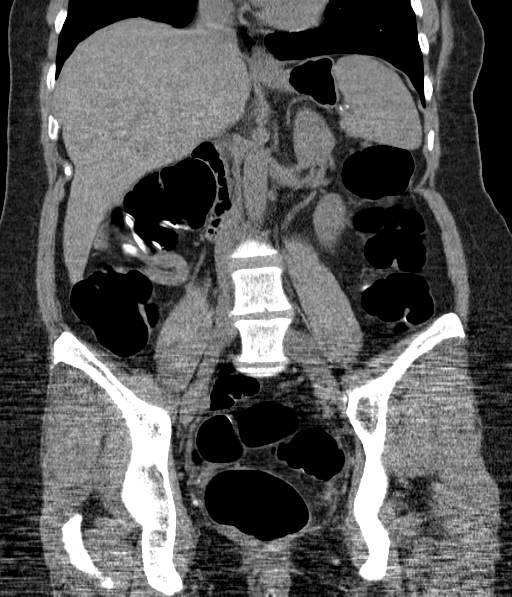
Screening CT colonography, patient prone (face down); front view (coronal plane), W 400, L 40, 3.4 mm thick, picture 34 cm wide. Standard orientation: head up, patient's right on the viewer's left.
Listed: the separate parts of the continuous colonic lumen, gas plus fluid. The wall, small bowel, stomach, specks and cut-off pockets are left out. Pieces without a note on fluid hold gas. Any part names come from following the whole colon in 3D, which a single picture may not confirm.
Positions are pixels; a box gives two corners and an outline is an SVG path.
Colon lumen: 11 pieces.
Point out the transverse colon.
On the patient's left, x1=360 y1=211 x2=381 y2=227, 1.0 cm wide; on the patient's left, x1=404 y1=215 x2=420 y2=229, 0.8 cm wide.
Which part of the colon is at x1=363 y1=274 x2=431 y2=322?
Descending colon, 2.1 cm wide.
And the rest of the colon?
Ascending colon, on the patient's right, x1=72 y1=272 x2=149 y2=355, 3.1 cm wide.
Right colic (hepatic) flexure running into the ascending colon, on the patient's right, outline M186 160L200 161L214 182L212 201L201 225H193L192 215L176 214L174 219L185 227H165L173 243L151 246L148 251H125L126 246L140 247L126 222L130 220L135 229L138 227L139 222L128 211L126 198L135 186L154 174L162 198L166 192L163 170Z, 3.3 cm wide, 10% of it is fluid, contrast-tagged, about 280 HU, fluid at x1=154 y1=218 x2=183 y2=228 and x1=125 y1=234 x2=165 y2=252.
Sigmoid colon, near the midline, x1=197 y1=417 x2=237 y2=461, 2.1 cm wide.
Rectum, near the midline, x1=207 y1=471 x2=306 y2=535, 4.0 cm wide.
Sigmoid colon, near the midline, x1=241 y1=404 x2=294 y2=443, 2.4 cm wide, almost all gas.
Sigmoid colon, on the patient's left, x1=286 y1=430 x2=342 y2=477, 2.6 cm wide.
Splenic flexure, on the patient's left, x1=344 y1=147 x2=412 y2=196, 3.2 cm wide.
Descending colon, on the patient's left, x1=366 y1=231 x2=423 y2=270, 1.8 cm wide.